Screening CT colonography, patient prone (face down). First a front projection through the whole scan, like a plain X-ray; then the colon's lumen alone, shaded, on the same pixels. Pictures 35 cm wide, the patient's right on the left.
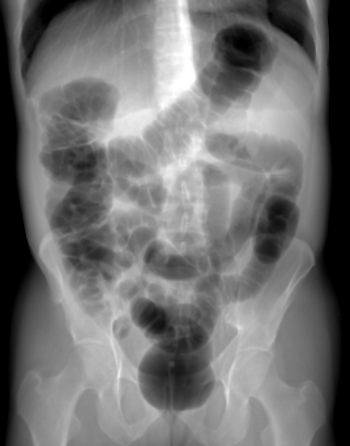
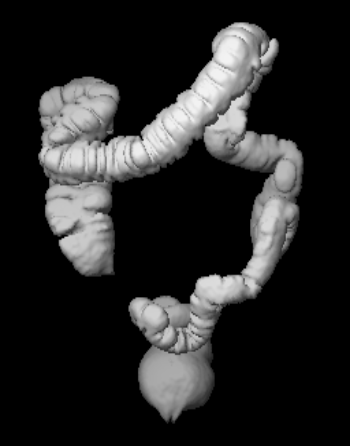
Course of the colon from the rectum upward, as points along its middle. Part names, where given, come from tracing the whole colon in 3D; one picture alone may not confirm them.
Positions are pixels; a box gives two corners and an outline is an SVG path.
Rectum: (x=167, y=413) -> (x=161, y=390) -> (x=185, y=364) -> (x=191, y=348).
Rectosigmoid region: (x=191, y=348) -> (x=164, y=328) -> (x=170, y=312).
Sigmoid colon: (x=170, y=312) -> (x=182, y=315) -> (x=145, y=315) -> (x=141, y=311) -> (x=158, y=334) -> (x=185, y=341) -> (x=205, y=321) -> (x=209, y=293) -> (x=243, y=291) -> (x=264, y=260) -> (x=274, y=222) -> (x=284, y=212).
Junction of the sigmoid and descending colon: (x=284, y=212) -> (x=279, y=242) -> (x=263, y=239) -> (x=265, y=222).
Descending colon: (x=265, y=222) -> (x=282, y=191) -> (x=287, y=158) -> (x=251, y=152) -> (x=221, y=147) -> (x=228, y=119) -> (x=235, y=84) -> (x=249, y=58).
Splenic flexure: (x=249, y=58) -> (x=241, y=37) -> (x=236, y=58).
Transverse colon: (x=236, y=58) -> (x=211, y=90) -> (x=185, y=118) -> (x=157, y=147) -> (x=125, y=160) -> (x=85, y=163) -> (x=55, y=164) -> (x=66, y=134) -> (x=99, y=116).
Right colic (hepatic) flexure: (x=99, y=116) -> (x=87, y=96) -> (x=62, y=119).
Ascending colon: (x=62, y=119) -> (x=79, y=154) -> (x=83, y=174).
Cecum-ascending junction: (x=83, y=174) -> (x=83, y=206).
Cecum: (x=83, y=206) -> (x=87, y=234) -> (x=89, y=244).
Length along the centre, lowest rectum to cecum: 161 cm. Lumen volume: 1,740 mL gas, under 10 mL fluid. The lumen is widest in the rectum (6.3 cm). Above the top of the iliac crests, the splenic flexure rises 18 cm and the hepatic flexure 12 cm.